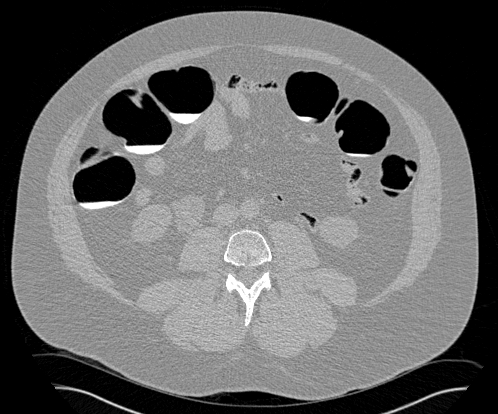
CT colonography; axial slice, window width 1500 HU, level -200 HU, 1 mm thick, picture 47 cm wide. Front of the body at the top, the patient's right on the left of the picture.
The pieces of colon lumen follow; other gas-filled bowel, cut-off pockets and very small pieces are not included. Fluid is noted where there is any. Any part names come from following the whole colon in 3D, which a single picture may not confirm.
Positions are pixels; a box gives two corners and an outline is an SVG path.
Position: supine, as the fluid layers on the posterior side.
The slice lies about 3 cm above the iliac crests. 8 separate pieces of colon lumen.
1. Colonic loop, on the patient's right: x1=73 y1=156 x2=134 y2=208; 4.1 cm wide; fluid fills about 10%, tagged bright, near 730 HU, up to 8 mm deep, fluid at x1=79 y1=200 x2=117 y2=208.
2. Colonic loop, on the patient's right: x1=81 y1=148 x2=96 y2=161; 0.6 cm wide.
3. Colonic loop, on the patient's right: x1=103 y1=90 x2=171 y2=153; 4.0 cm wide; fluid fills about 10%, tagged (820 HU), up to 9 mm deep, fluid at x1=126 y1=144 x2=162 y2=153.
4. Colonic loop, on the patient's right: x1=148 y1=66 x2=212 y2=123; 4.4 cm wide; about 10% fluid, tagged (860 HU), up to 11 mm deep, fluid at x1=171 y1=112 x2=200 y2=123.
5. Colonic loop, on the patient's left: x1=286 y1=72 x2=337 y2=121; 4.3 cm wide; under 5% fluid, tagged bright, near 760 HU, up to 5 mm deep, fluid at x1=298 y1=116 x2=311 y2=120.
6. Colonic loop, on the patient's left: x1=335 y1=100 x2=346 y2=113; 0.5 cm wide.
7. Colonic loop, on the patient's left: x1=336 y1=100 x2=389 y2=156; 4.1 cm wide.
8. Colonic loop, on the patient's left: x1=381 y1=155 x2=415 y2=188; 2.1 cm wide.
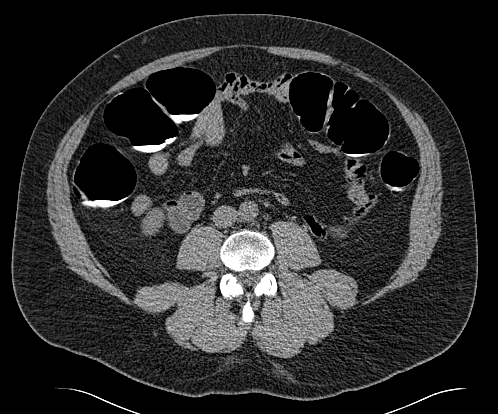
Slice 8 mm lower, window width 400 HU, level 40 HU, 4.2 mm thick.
Colon lumen: 6 pieces.
1. Colonic loop, on the patient's right: x1=75 y1=145 x2=135 y2=205; 4.6 cm wide; fluid fills about 5%, tagged bright, near 830 HU, up to 7 mm deep, fluid at x1=94 y1=199 x2=120 y2=205.
2. Colonic loop, on the patient's right: outline M136 89L144 90L149 100L176 128L174 139L157 150L136 148L130 137L115 132L106 122L105 112L108 105L118 96H125L126 92Z; 4.1 cm wide; about 10% fluid, contrast-tagged, about 820 HU, fluid at x1=135 y1=136 x2=174 y2=151.
3. Colonic loop, on the patient's right: x1=147 y1=68 x2=214 y2=120; 4.3 cm wide; fluid fills about 5%, tagged bright, near 860 HU, up to 8 mm deep, fluid at x1=172 y1=113 x2=196 y2=120.
4. Colonic loop, on the patient's left: x1=290 y1=73 x2=331 y2=130; 3.5 cm wide.
5. Colonic loop, on the patient's left: outline M338 84L346 87L339 96L340 101L349 91L356 96L345 109V113L354 109L360 101H365L386 121V136L377 148L367 151L365 155H348L343 150L345 139L342 138L338 143L329 135V122L338 105L334 103Z; 4.2 cm wide.
6. Colonic loop, on the patient's left: x1=382 y1=153 x2=417 y2=184; 2.7 cm wide.
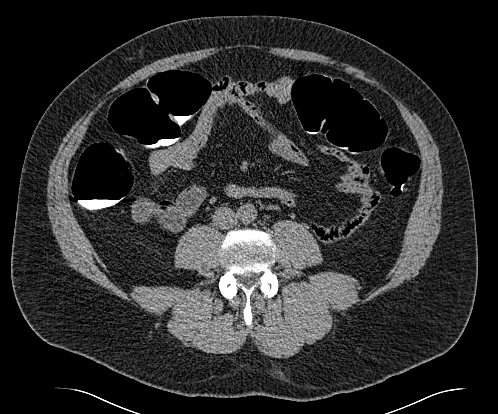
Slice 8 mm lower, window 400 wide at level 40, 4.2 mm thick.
Colon lumen: 6 pieces.
1. Colonic loop, on the patient's right: x1=73 y1=144 x2=130 y2=208; 4.0 cm wide; fluid fills about 10%, tagged bright, near 810 HU, up to 10 mm deep, fluid at x1=79 y1=198 x2=117 y2=208.
2. Colonic loop, on the patient's right: outline M142 89L146 90L150 100L178 127L179 134L174 142L148 146L135 134L118 131L112 125L111 106L133 90L142 94Z; 3.9 cm wide; about 5% fluid, tagged (870 HU), up to 9 mm deep, fluid at x1=150 y1=137 x2=177 y2=146.
3. Colonic loop, on the patient's right: outline M172 71L189 73L203 79L209 90L205 99L199 98V106L190 114V117L181 123L175 114L163 107L159 95L149 86V81L154 76Z; 3.8 cm wide; 5% of it is fluid, contrast-tagged, about 840 HU, up to 9 mm deep, fluid at x1=176 y1=114 x2=190 y2=123.
4. Colonic loop, on the patient's left: outline M313 75L329 79L330 87L339 80L358 93L359 101H366L377 113L376 123L379 125L383 121L385 135L382 141L360 150H352L348 144L338 145L328 138L329 128L323 131L327 116L319 121L317 130L306 129L293 96L306 78Z; 4.2 cm wide; gas, with bright residue at its wall.
5. Colonic loop, on the patient's left: x1=382 y1=149 x2=418 y2=175; 2.2 cm wide.
6. Colonic loop, on the patient's left: x1=391 y1=179 x2=401 y2=194; 0.6 cm wide.